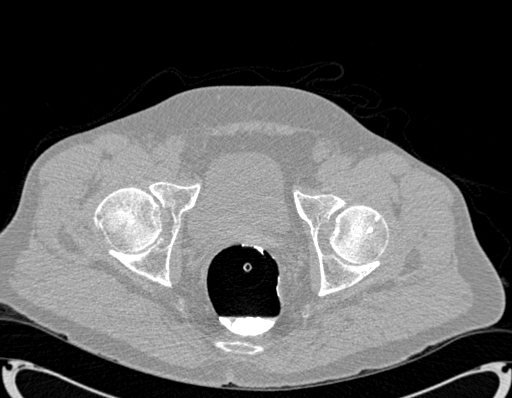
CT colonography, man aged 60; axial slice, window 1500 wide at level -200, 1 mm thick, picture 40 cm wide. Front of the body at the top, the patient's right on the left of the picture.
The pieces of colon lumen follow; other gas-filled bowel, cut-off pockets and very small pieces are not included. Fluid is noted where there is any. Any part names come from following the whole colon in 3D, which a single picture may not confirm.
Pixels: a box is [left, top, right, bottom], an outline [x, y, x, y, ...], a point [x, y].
Position: supine (face up), as the fluid layers on the back side.
Level: about 15 cm below the iliac crests. The open lumen of the colon shows in one place.
1. Rectum, near the midline: [207, 245, 279, 336]; 5.3 cm wide; about 20% fluid, tagged (1690 HU), up to 18 mm deep, fluid at [219, 314, 275, 336].